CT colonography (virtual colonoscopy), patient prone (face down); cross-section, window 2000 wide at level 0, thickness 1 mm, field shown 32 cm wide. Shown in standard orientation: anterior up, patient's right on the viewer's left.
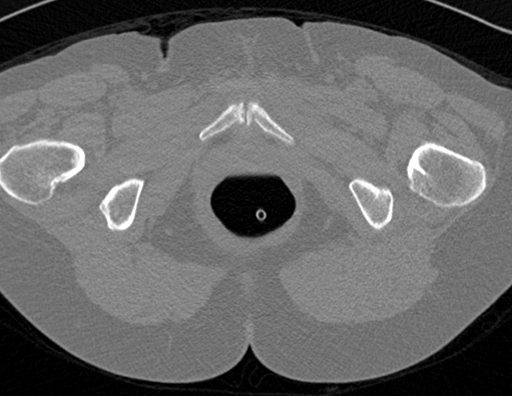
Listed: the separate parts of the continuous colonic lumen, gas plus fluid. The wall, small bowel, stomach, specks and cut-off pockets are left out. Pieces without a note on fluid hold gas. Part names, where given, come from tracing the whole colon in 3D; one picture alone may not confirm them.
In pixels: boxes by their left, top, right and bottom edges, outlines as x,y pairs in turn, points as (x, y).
The slice lies about 17 cm below the iliac crests. The open lumen of the colon shows in one place.
1. Rectum, near the midline: (l=211, t=177, r=294, b=235); 3.6 cm wide.
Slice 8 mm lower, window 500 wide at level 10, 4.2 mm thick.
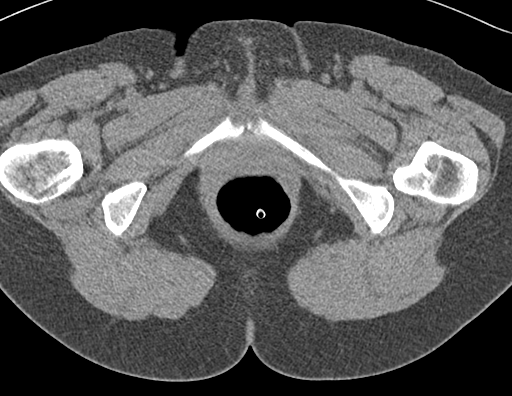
Colon lumen: one piece.
1. Rectum, near the midline: (l=218, t=180, r=288, b=231); 3.1 cm wide.
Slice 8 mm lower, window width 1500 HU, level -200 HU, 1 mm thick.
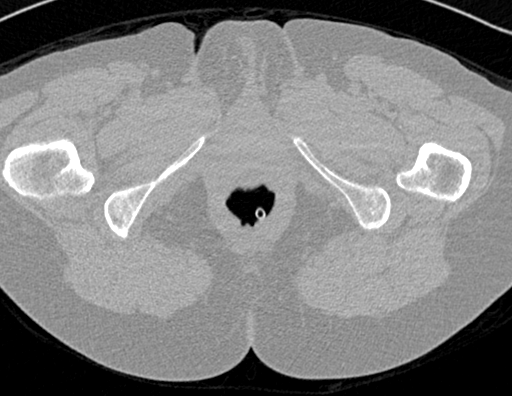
One piece of colon lumen.
1. Rectum, near the midline: outline (262,186,268,192,273,194,270,209,266,213,266,211,258,205,254,210,256,219,253,224,251,225,249,222,242,224,242,219,229,208,227,200,231,197,232,193,236,191,250,192); 1.6 cm wide.